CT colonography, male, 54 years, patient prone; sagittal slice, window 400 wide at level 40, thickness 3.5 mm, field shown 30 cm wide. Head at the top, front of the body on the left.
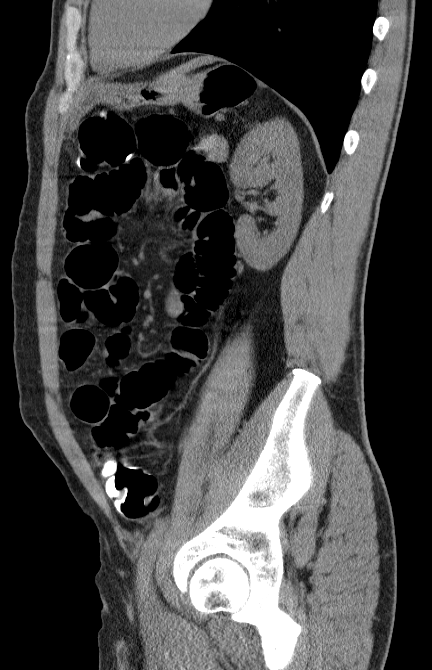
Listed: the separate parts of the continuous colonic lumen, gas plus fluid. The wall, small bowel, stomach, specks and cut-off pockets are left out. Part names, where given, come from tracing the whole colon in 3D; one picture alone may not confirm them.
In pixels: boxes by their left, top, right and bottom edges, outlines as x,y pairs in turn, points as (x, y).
The plane lies 7 cm left of the midline. The open lumen of the colon shows in 2 places.
| Part | Place | Width | Content |
| --- | --- | --- | --- |
| transverse colon | (l=79, t=119, r=133, b=163) | 2.7 cm | no fluid |
| sigmoid colon | outline (124,469,130,469,142,475,151,476,155,483,152,491,143,493,141,497,142,512,134,516,119,511,116,507,118,500,112,497,123,495,125,491,129,490,128,485,122,484,115,489,106,488,110,477,118,475) | 1.6 cm | fluid fills about 20%, tagged (300 HU), fluid at (l=106, t=476, r=117, b=489) and (l=112, t=491, r=128, b=511) |